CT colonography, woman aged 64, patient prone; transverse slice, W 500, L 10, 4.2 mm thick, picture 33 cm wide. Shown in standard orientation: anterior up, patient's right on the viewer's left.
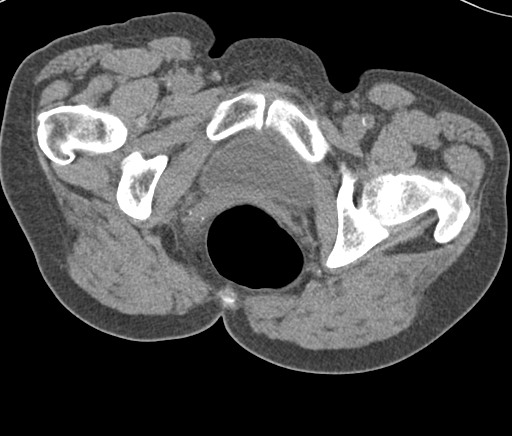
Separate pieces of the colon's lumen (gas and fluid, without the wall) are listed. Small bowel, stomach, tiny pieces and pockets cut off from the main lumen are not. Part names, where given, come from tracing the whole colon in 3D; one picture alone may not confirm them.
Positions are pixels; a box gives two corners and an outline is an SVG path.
The slice lies about 15 cm below the iliac crests. The open lumen of the colon shows in one place.
1. Rectum, near the midline: x1=209 y1=208 x2=300 y2=287; 4.6 cm wide; no fluid.